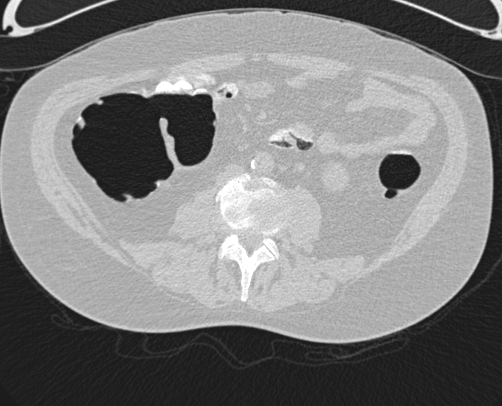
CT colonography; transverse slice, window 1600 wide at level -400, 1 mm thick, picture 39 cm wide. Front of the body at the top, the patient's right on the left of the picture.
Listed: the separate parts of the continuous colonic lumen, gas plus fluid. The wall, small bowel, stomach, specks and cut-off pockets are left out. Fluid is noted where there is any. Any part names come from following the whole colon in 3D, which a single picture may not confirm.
Positions are pixels; a box gives two corners and an outline is an SVG path.
Position: prone, as the fluid layers on the front side.
Height: about 2 cm above the iliac crests. Colon lumen: 2 pieces.
Stretch from the ascending colon to the cecum, on the patient's right, at x1=72 y1=79 x2=214 y2=200: 6.4 cm wide, about 5% fluid, tagged (480 HU), up to 15 mm deep, fluid at x1=143 y1=79 x2=208 y2=97. Descending colon, on the patient's left, at x1=379 y1=155 x2=419 y2=197: 2.6 cm wide, gas-filled; some tagged residue lies along the wall.